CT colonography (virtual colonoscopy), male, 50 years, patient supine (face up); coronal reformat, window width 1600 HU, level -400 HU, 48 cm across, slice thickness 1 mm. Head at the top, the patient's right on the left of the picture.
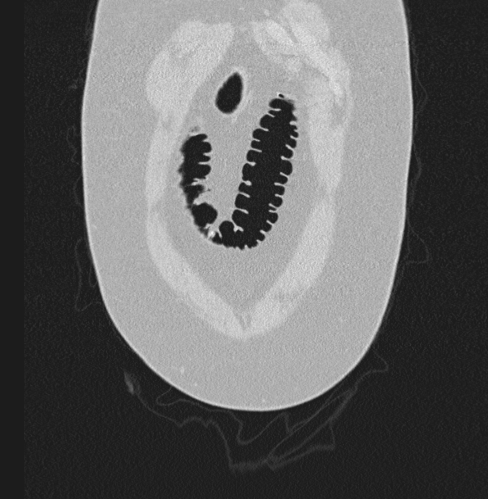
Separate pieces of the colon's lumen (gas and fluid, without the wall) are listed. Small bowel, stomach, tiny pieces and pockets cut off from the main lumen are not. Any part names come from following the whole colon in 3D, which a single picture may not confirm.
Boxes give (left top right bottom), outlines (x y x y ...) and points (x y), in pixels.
Colon lumen: 2 pieces.
Transverse colon near the hepatic flexure, on the patient's right, at outline (199 134 205 135 201 141 208 143 210 149 202 153 208 160 197 163 209 166 209 170 204 178 194 177 189 184 202 188 190 205 205 203 216 212 212 222 202 227 206 233 200 229 188 206 188 193 181 184 183 172 179 170 185 160 184 144): 2.0 cm wide, gas only. Transverse colon, near the midline, at outline (275 99 292 105 295 119 288 123 297 134 289 135 294 146 284 144 291 155 280 156 291 171 280 171 286 181 273 183 283 188 274 193 281 202 267 204 277 216 274 222 265 220 270 228 259 229 264 237 255 245 226 246 212 239 216 233 222 237 224 221 235 233 244 230 232 218 235 210 249 213 235 204 238 194 250 197 239 189 252 184 243 178 243 167 256 164 247 159 250 150 262 151 252 146 260 141 253 132 269 130 260 122 275 116 269 111 281 110 270 106): 2.6 cm wide, filled with gas.